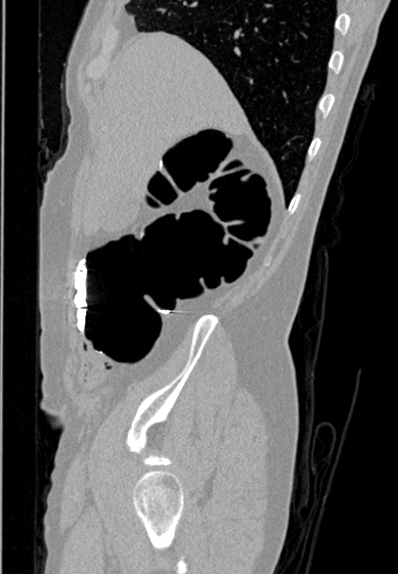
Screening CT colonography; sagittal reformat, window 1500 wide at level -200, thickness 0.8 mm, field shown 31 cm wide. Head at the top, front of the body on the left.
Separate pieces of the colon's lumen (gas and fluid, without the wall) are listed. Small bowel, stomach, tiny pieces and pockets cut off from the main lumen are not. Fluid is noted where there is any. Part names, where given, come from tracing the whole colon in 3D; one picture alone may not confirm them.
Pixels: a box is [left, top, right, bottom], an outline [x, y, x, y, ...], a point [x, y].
Position: prone (lying on the front), as the fluid layers on the anterior side.
The plane lies 10 cm right of the midline. 5 separate pieces of colon lumen.
Stretch from the ascending colon to the cecum at outline [194, 210, 208, 214, 222, 227, 224, 246, 230, 238, 251, 251, 243, 271, 231, 281, 221, 275, 214, 288, 207, 287, 200, 276, 197, 281, 201, 293, 176, 297, 172, 309, 159, 306, 144, 294, 142, 298, 159, 315, 161, 325, 158, 336, 141, 358, 119, 361, 96, 349, 77, 326, 74, 273, 79, 262, 88, 253, 125, 235, 141, 240, 146, 227, 159, 218, 173, 214, 177, 221, 181, 214]: 5.5 cm wide, fluid fills about 5%, tagged bright, near 1960 HU, up to 13 mm deep, fluid at [74, 260, 89, 333]. Transverse colon near the right colic (hepatic) flexure at outline [157, 172, 166, 179, 176, 194, 174, 199, 168, 204, 165, 204, 157, 199, 148, 189, 150, 180]: 1.5 cm wide. Right colic (hepatic) flexure at outline [205, 130, 221, 132, 230, 140, 231, 146, 214, 171, 207, 173, 206, 179, 196, 180, 190, 188, 182, 190, 167, 170, 163, 157, 170, 148, 182, 140]: 3.3 cm wide. Ascending colon at [209, 170, 270, 240]: 3.0 cm wide. Ascending colon near the right colic (hepatic) flexure at [224, 161, 241, 170]: 0.5 cm wide.